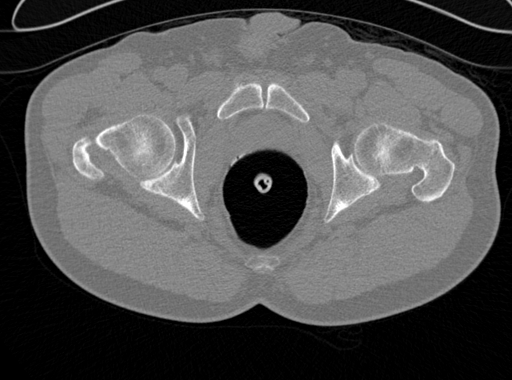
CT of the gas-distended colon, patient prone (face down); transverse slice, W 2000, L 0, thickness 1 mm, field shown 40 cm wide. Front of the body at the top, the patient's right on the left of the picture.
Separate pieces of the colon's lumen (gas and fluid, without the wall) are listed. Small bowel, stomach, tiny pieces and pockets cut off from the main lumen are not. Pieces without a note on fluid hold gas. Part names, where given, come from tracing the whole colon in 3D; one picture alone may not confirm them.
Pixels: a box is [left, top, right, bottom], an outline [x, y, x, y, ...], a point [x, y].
Height: about 15 cm below the top of the iliac crests. Colon lumen: one piece.
1. Rectum, near the midline: [223, 151, 306, 247] (less an island that is not lumen, at outline [260, 171, 268, 173, 273, 179, 272, 187, 268, 192, 263, 195, 260, 194, 252, 184, 254, 176]); 4.0 cm wide; gas, with bright residue at its wall.